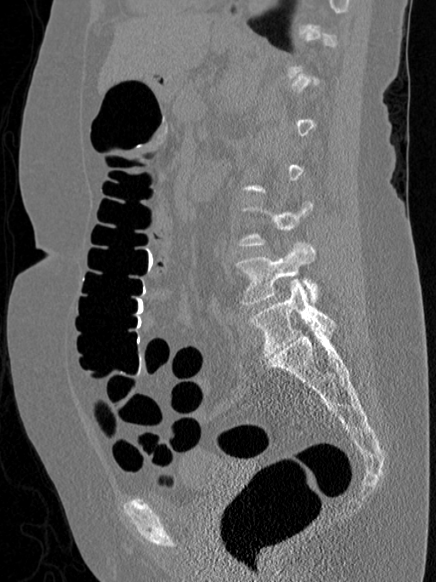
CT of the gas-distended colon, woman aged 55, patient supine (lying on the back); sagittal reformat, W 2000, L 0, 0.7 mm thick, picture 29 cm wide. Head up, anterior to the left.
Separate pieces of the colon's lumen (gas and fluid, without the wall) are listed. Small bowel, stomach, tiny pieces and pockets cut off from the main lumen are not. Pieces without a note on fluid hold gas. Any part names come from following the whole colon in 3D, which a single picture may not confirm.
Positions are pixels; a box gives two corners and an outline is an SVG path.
The plane lies 2 cm left of the midline. 6 separate pieces of colon lumen.
Transverse colon at x1=76 y1=171 x2=152 y2=376: 3.5 cm wide, a little fluid, tagged bright, near 1900 HU, up to 6 mm deep, fluid at x1=145 y1=250 x2=152 y2=271 and x1=134 y1=298 x2=142 y2=328. Transverse colon near the hepatic flexure at x1=91 y1=81 x2=167 y2=151: 3.9 cm wide, fluid fills about 5%, about 160 HU, up to 7 mm deep, fluid at x1=157 y1=116 x2=167 y2=140. Transverse colon at x1=106 y1=156 x2=141 y2=166: 0.6 cm wide. Sigmoid colon at x1=218 y1=426 x2=267 y2=457: 2.1 cm wide. Rectum at outline M282 461H292L302 469L305 484L319 498V511L311 522L291 536L286 535L284 540L273 545L265 543L257 553L255 547L253 569L226 548L227 541L221 534L222 519L225 509L261 469Z: 4.5 cm wide, gas, with bright residue at its wall. Rectum at outline M320 444L336 447L347 458L351 474L350 479L346 488L337 495L325 494L320 488L313 470L297 456L309 447Z: 2.4 cm wide.